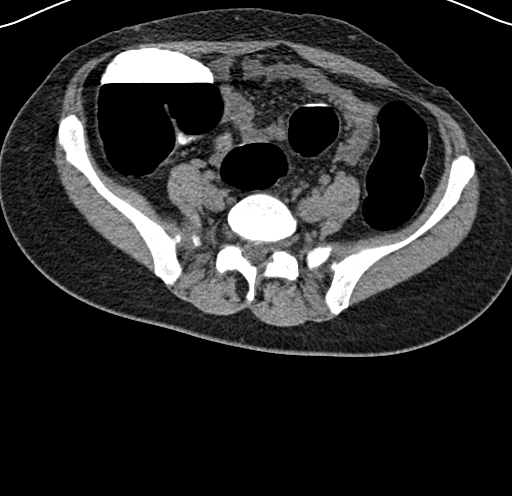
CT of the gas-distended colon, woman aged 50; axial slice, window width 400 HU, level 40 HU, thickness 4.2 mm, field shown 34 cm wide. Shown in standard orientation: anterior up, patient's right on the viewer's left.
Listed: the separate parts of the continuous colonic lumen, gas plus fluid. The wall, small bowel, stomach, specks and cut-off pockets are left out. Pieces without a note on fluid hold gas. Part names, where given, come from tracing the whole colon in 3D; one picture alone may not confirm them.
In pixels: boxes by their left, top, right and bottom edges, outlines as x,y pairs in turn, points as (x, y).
Position: prone (face down), as the fluid layers on the anterior side.
The slice lies about 3 cm below the iliac crests. Colon lumen: 4 pieces.
| Part | Side | Place | Width | Content |
| --- | --- | --- | --- | --- |
| stretch from the ascending colon to the cecum | on the patient's right | (l=100, t=49, r=220, b=173) | 4.3 cm | 30% of it is fluid, tagged bright, near 640 HU, up to 25 mm deep, fluid at (l=102, t=49, r=212, b=85) |
| sigmoid colon | near the midline | (l=222, t=144, r=285, b=188) | 2.9 cm | gas |
| sigmoid colon | on the patient's left | (l=289, t=104, r=337, b=155) | 2.9 cm | gas |
| sigmoid-descending junction | on the patient's left | (l=365, t=104, r=425, b=226) | 3.4 cm | gas |
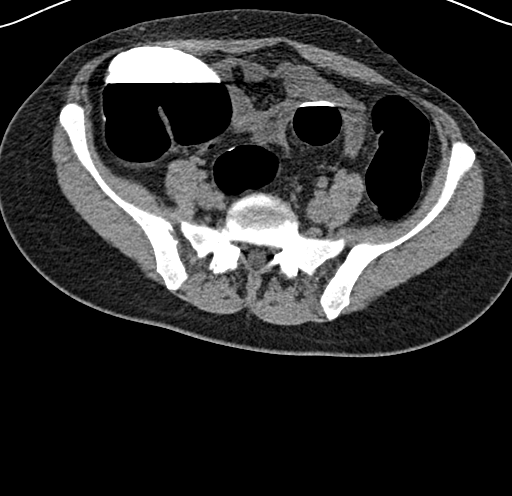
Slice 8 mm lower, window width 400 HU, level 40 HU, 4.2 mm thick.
4 separate pieces of colon lumen.
| Part | Side | Place | Width | Content |
| --- | --- | --- | --- | --- |
| stretch from the ascending colon to the cecum | on the patient's right | (l=104, t=50, r=229, b=160) | 4.0 cm | fluid fills about 30%, contrast-tagged, about 650 HU, up to 24 mm deep, fluid at (l=107, t=50, r=219, b=85) |
| sigmoid colon | near the midline | (l=215, t=146, r=274, b=191) | 2.6 cm | gas |
| sigmoid colon | on the patient's left | (l=294, t=102, r=339, b=144) | 2.7 cm | about 10% fluid, tagged (810 HU), up to 4 mm deep, fluid at (l=301, t=102, r=333, b=107) |
| sigmoid-descending junction | on the patient's left | (l=367, t=98, r=427, b=214) | 3.4 cm | gas |
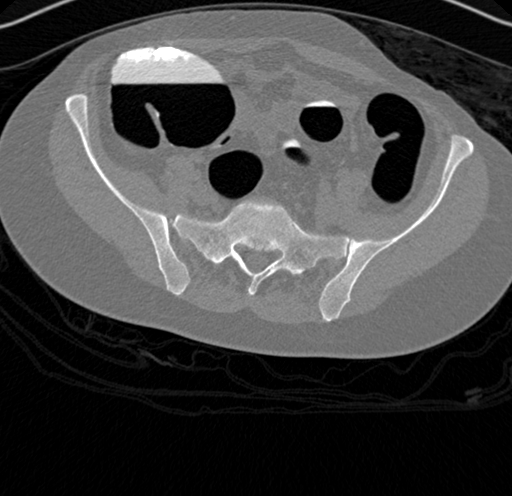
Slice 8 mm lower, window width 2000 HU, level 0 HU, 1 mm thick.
5 separate pieces of colon lumen.
| Part | Side | Place | Width | Content |
| --- | --- | --- | --- | --- |
| stretch from the ascending colon to the cecum | on the patient's right | (l=111, t=49, r=234, b=147) | 4.8 cm | about 35% fluid, tagged (650 HU), up to 25 mm deep, fluid at (l=112, t=49, r=223, b=85) |
| sigmoid colon | near the midline | (l=209, t=151, r=261, b=197) | 3.0 cm | gas |
| sigmoid colon | near the midline | (l=284, t=141, r=304, b=159) | 0.9 cm | 40% of it is fluid, tagged (810 HU), up to 5 mm deep, fluid at (l=284, t=141, r=299, b=148) |
| sigmoid colon | on the patient's left | (l=300, t=102, r=342, b=141) | 2.5 cm | fluid fills about 10%, contrast-tagged, about 870 HU, up to 4 mm deep, fluid at (l=307, t=102, r=335, b=107) |
| sigmoid colon near the descending colon | on the patient's left | (l=367, t=94, r=423, b=201) | 2.6 cm | gas |